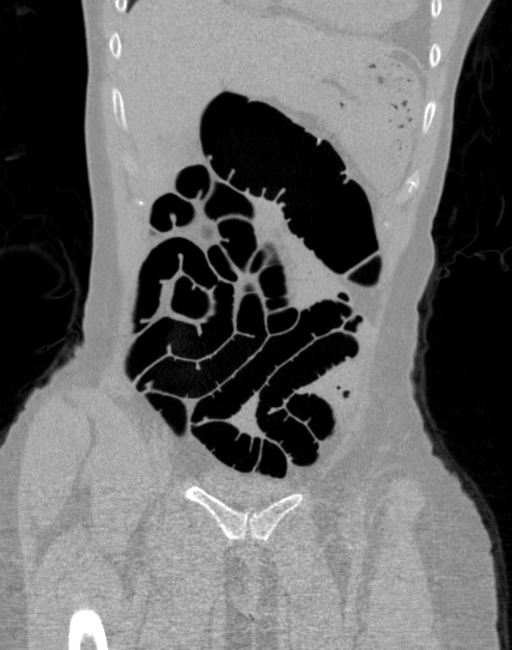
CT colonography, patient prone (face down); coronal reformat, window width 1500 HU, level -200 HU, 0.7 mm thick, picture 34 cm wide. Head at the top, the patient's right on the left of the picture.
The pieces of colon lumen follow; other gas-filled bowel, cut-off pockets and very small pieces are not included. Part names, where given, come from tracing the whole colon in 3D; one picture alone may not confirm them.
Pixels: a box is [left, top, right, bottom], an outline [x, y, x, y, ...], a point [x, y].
The open lumen of the colon shows in 2 places.
1. Loop of colon, across the midline: outline [224, 92, 242, 96, 247, 103, 263, 103, 275, 109, 313, 136, 316, 146, 323, 140, 328, 142, 344, 166, 338, 172, 344, 175, 341, 182, 353, 181, 365, 195, 377, 244, 373, 252, 343, 272, 334, 271, 307, 246, 303, 236, 291, 230, 292, 219, 286, 218, 283, 210, 286, 202, 278, 201, 285, 187, 268, 199, 265, 186, 257, 195, 248, 186, 240, 189, 232, 185, 234, 168, 226, 179, 217, 173, 211, 163, 212, 154, 204, 152, 201, 127, 205, 111]; 5.0 cm wide; filled with gas.
2. Loop of colon, on the patient's left: outline [374, 259, 378, 259, 379, 268, 376, 279, 373, 283, 363, 284, 351, 278, 352, 275, 358, 269]; 1.2 cm wide; filled with gas.